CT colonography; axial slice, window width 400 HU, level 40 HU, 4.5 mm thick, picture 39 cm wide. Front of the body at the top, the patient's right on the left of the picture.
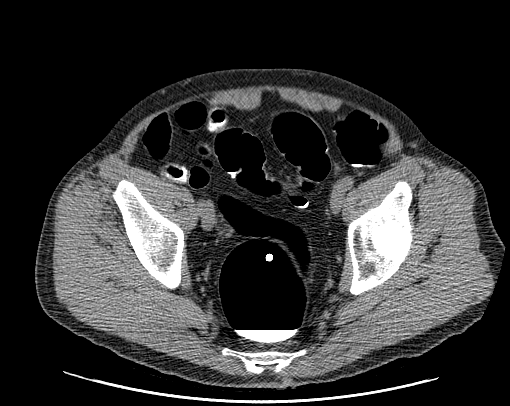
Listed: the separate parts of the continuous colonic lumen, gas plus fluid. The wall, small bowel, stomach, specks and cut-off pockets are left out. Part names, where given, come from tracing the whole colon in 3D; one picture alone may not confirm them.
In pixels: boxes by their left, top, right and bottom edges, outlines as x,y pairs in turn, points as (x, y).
Position: supine (face up), as the fluid layers on the posterior side.
The slice lies about 13 cm below the iliac crests. Colon lumen: 6 pieces.
1. Sigmoid colon, near the midline: outline (232,130,237,130,237,135,240,138,249,135,259,142,263,156,259,170,264,181,269,185,267,189,241,183,239,175,244,171,243,166,239,165,234,170,227,170,222,165,216,150,216,141,221,134); 2.3 cm wide; gas-filled, no fluid.
2. Rectum, near the midline: (l=220, t=242, r=303, b=341); 6.0 cm wide; 10% of it is fluid, contrast-tagged, about 1030 HU, up to 12 mm deep, fluid at (l=235, t=327, r=296, b=341).
3. Sigmoid colon near the rectum, near the midline: outline (228,202,243,207,244,209,257,215,262,220,281,224,284,227,293,230,292,233,295,234,290,235,286,234,288,234,288,232,284,232,284,234,274,232,277,231,277,229,269,231,246,231,237,226,228,215,229,214,225,209,226,206,224,204); 1.5 cm wide; no fluid.
4. Sigmoid colon, on the patient's left: outline (287,115,306,118,320,132,325,147,322,155,327,158,329,164,327,172,320,179,304,175,302,164,289,160,286,157,288,152,282,150,275,141,274,137,280,129,278,126,274,128,274,125,277,120); 3.0 cm wide; no fluid.
5. Sigmoid colon, on the patient's left: (l=292, t=197, r=305, b=204); 0.6 cm wide; gas, with bright residue at its wall.
6. Sigmoid colon, on the patient's left: (l=338, t=113, r=385, b=166); 2.7 cm wide; no fluid.